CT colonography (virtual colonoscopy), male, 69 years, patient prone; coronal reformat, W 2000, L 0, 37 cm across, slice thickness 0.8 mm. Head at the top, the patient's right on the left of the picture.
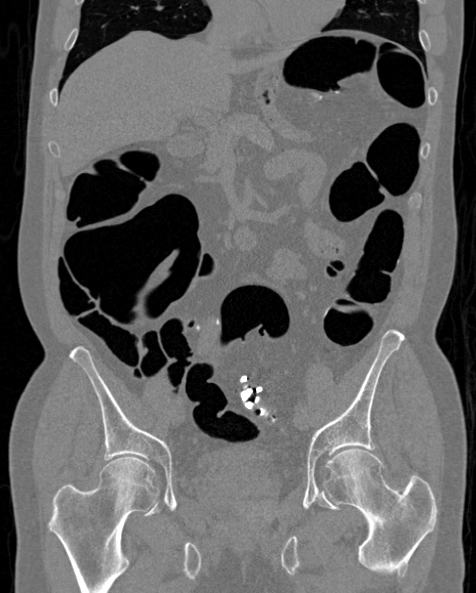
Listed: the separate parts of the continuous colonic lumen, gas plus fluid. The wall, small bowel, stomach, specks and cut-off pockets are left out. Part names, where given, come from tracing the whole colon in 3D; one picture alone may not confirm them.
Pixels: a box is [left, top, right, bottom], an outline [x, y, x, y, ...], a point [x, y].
The open lumen of the colon shows in 9 places.
1. Loop of colon, on the patient's right: outline [168, 195, 187, 199, 197, 217, 199, 250, 193, 276, 182, 295, 158, 315, 149, 314, 147, 298, 171, 275, 170, 268, 180, 252, 174, 248, 136, 292, 129, 310, 132, 318, 120, 322, 101, 308, 99, 295, 92, 296, 75, 278, 65, 257, 65, 245, 79, 231, 124, 223]; 5.8 cm wide; no fluid.
2. Loop of colon, on the patient's right: outline [128, 152, 155, 156, 158, 167, 153, 178, 149, 180, 135, 175, 144, 186, 127, 211, 78, 226, 79, 215, 73, 220, 67, 217, 71, 190, 77, 177, 83, 173, 97, 175, 94, 166, 103, 160, 110, 160, 117, 168, 134, 174, 120, 159]; 3.6 cm wide; filled with gas.
3. Loop of colon, near the midline: outline [197, 364, 205, 364, 211, 368, 212, 372, 205, 381, 215, 384, 226, 399, 226, 404, 215, 416, 220, 418, 226, 412, 241, 416, 256, 428, 258, 431, 255, 436, 229, 440, 211, 435, 200, 427, 193, 412, 201, 403, 191, 399, 186, 391, 188, 372]; 2.0 cm wide; gas only.
4. Loop of colon, near the midline: [221, 286, 288, 342]; 3.3 cm wide; gas only.
5. Loop of colon, on the patient's left: [284, 37, 375, 90]; 3.8 cm wide; gas-filled, no fluid.
6. Loop of colon, on the patient's left: [324, 309, 372, 345]; 2.4 cm wide; gas-filled, no fluid.
7. Loop of colon, on the patient's left: outline [400, 123, 413, 127, 419, 139, 418, 167, 410, 185, 404, 193, 393, 195, 380, 183, 377, 189, 383, 199, 378, 204, 350, 220, 338, 219, 330, 207, 331, 187, 336, 178, 360, 162, 378, 181, 378, 175, 367, 161, 369, 147, 384, 130]; 3.7 cm wide; gas-filled, no fluid.
8. Loop of colon, on the patient's left: outline [386, 210, 400, 216, 403, 229, 401, 247, 394, 267, 391, 271, 379, 270, 389, 277, 389, 290, 380, 301, 356, 300, 347, 289, 359, 268, 375, 222]; 2.7 cm wide; filled with gas.
9. Loop of colon, on the patient's left: [377, 43, 424, 107]; 3.3 cm wide; gas only.